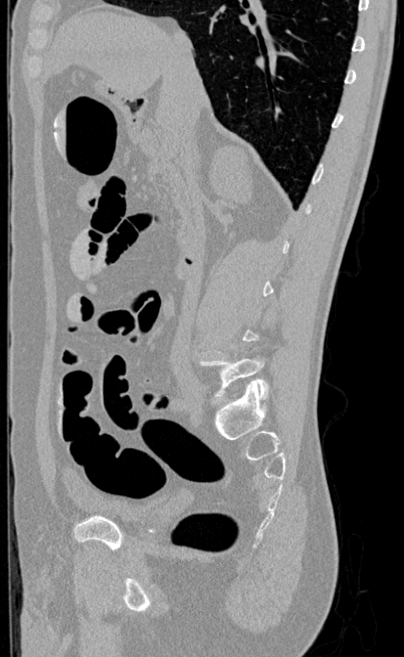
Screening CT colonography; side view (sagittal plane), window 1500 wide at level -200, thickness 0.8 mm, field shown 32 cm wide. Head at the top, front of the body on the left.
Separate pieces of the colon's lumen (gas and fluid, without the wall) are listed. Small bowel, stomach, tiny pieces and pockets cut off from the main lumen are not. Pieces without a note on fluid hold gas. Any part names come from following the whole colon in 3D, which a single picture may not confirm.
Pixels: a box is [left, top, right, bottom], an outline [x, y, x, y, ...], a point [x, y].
Patient prone (face down): fluid settles along the anterior wall.
The plane lies 4 cm right of the midline. 4 separate pieces of colon lumen.
1. Colon: [53, 97, 116, 174]; 4.8 cm wide; about 15% fluid, about 130 HU, up to 12 mm deep, fluid at [53, 107, 67, 159].
2. Colon: outline [77, 370, 91, 378, 90, 390, 83, 396, 86, 403, 78, 416, 93, 420, 99, 436, 106, 434, 116, 441, 116, 458, 126, 448, 151, 457, 165, 477, 158, 489, 142, 497, 105, 491, 89, 479, 85, 467, 75, 460, 70, 449, 73, 441, 65, 440, 59, 429, 60, 411, 66, 406, 58, 400, 60, 384]; 3.6 cm wide; under 5% fluid, tagged (270 HU), up to 5 mm deep, fluid at [58, 397, 64, 405].
3. Colon: outline [151, 420, 175, 423, 197, 438, 218, 457, 223, 467, 222, 476, 212, 481, 196, 481, 177, 473, 150, 448, 142, 436, 142, 428]; 3.1 cm wide.
4. Rectum: [172, 514, 237, 551]; 2.8 cm wide.